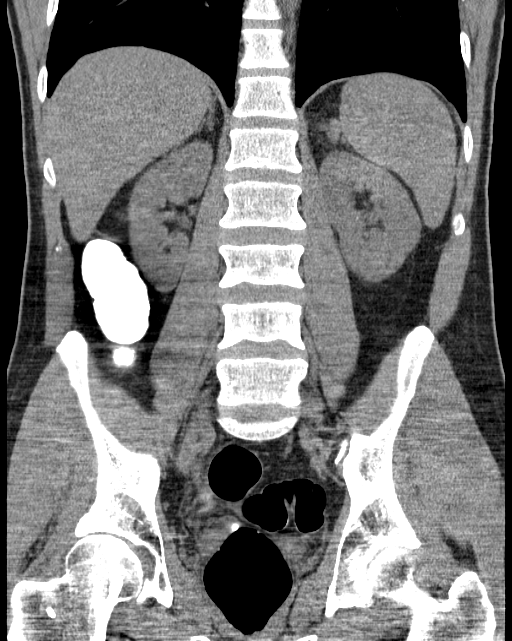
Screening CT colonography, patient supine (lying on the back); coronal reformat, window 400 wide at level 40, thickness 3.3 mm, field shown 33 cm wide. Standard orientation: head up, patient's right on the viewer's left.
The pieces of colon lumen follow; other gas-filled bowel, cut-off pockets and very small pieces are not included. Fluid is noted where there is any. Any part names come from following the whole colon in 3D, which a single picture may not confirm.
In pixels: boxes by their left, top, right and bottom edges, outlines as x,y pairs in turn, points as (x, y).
Colon lumen: 4 pieces.
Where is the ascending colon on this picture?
On the patient's right, (l=83, t=240, r=148, b=342), 3.4 cm wide, fluid-filled, almost no gas, tagged (1230 HU).
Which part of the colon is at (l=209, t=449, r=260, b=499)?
Rectosigmoid region, 2.8 cm wide.
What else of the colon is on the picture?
Rectum, near the midline, (l=204, t=531, r=290, b=631), 5.0 cm wide, gas, with bright residue at its wall.
Sigmoid colon, near the midline, outline (297,480,306,480,309,483,307,489,311,495,315,496,318,488,324,496,320,511,322,520,317,527,301,530,298,526,296,520,298,496,293,486,289,499,284,490,280,489,281,503,285,512,284,524,280,527,267,528,249,519,245,514,245,506,254,496,261,498,264,491,272,485,278,485,280,488,284,483,292,484), 1.9 cm wide.